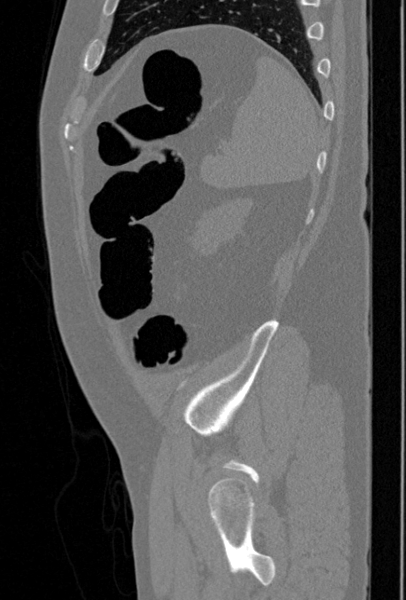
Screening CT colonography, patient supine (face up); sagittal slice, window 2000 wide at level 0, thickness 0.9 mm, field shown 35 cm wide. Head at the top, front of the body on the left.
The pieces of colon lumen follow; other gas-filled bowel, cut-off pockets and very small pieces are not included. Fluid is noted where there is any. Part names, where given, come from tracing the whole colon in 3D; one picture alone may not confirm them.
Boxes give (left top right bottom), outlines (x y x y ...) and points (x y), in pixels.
The plane lies 12 cm left of the midline. The open lumen of the colon shows in 4 places.
Descending colon at outline (165 150 170 151 174 162 180 160 182 182 156 210 138 219 131 214 127 223 142 225 151 235 152 246 147 246 151 254 151 298 146 306 114 318 103 308 99 291 104 284 101 247 116 238 103 237 95 230 90 205 115 174 138 173 152 161 164 163): 4.2 cm wide. Descending colon at outline (103 122 109 123 117 130 129 144 131 149 138 149 137 155 121 164 110 165 105 162 99 153 100 140 97 133 98 127): 2.5 cm wide. Descending colon running into the left colic (splenic) flexure at outline (161 50 171 50 193 63 199 74 201 101 195 115 192 118 195 115 192 112 185 117 186 127 145 140 132 134 116 119 146 104 159 112 165 109 148 100 143 81 144 65): 4.5 cm wide. Sigmoid colon near the descending colon at (134 316 185 366): 3.1 cm wide.